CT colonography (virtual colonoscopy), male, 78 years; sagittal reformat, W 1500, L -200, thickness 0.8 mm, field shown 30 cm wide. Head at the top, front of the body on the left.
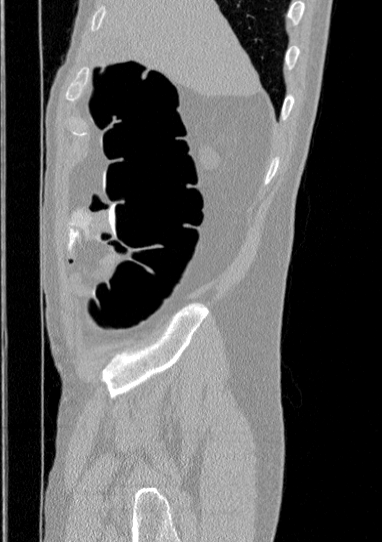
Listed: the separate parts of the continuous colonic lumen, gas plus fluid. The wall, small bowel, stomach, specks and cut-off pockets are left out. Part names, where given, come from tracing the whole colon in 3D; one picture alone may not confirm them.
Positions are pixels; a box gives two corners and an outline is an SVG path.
Patient prone (face down): fluid settles along the front wall.
The plane lies 11 cm right of the midline. Colon lumen: one piece.
1. Colon: x1=89 y1=61 x2=202 y2=327; 5.3 cm wide; under 5% fluid, tagged (700 HU), up to 7 mm deep, fluid at x1=109 y1=204 x2=117 y2=233.